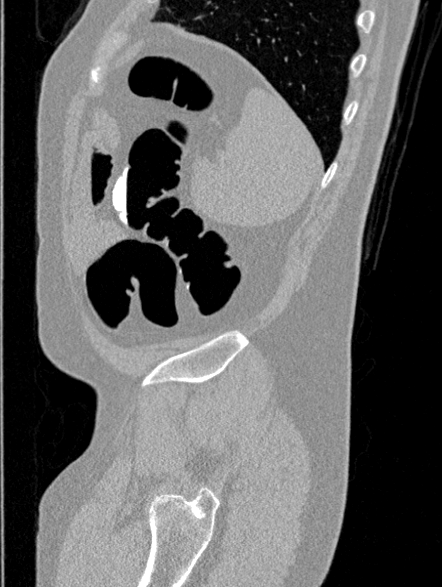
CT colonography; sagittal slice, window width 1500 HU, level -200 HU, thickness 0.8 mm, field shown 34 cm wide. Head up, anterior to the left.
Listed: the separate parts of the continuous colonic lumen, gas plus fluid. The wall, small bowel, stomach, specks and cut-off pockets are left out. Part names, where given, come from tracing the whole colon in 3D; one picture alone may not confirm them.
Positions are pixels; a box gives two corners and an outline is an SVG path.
Position: prone (face down), as the fluid layers on the anterior side.
The plane lies 12 cm left of the midline. 4 separate pieces of colon lumen.
| Part | Place | Width | Content |
| --- | --- | --- | --- |
| sigmoid colon near the descending colon | x1=87 y1=240 x2=177 y2=327 | 3.2 cm | filled with gas |
| descending colon | outline M150 129L178 146L179 159L173 161L178 181L170 189L161 187L144 206L176 199L170 216L187 209L199 217L202 229L196 236L218 235L229 258L222 264L239 271L227 300L210 314H203L184 280L180 261L188 253L171 250L167 235L159 240L148 235L149 221L139 228L125 224L112 203L116 181L132 167L134 142Z | 3.5 cm | fluid fills about 5%, tagged (990 HU), up to 15 mm deep, fluid at x1=112 y1=167 x2=130 y2=224 |
| left colic (splenic) flexure | outline M145 57L168 58L193 72L210 90L208 105L199 110L187 109L186 102L183 106L177 105L173 100L178 84L177 77L172 81L168 99L135 93L129 85V76L137 62Z | 3.1 cm | gas-filled, no fluid |
| descending colon | x1=168 y1=122 x2=185 y2=141 | 1.0 cm | no fluid |